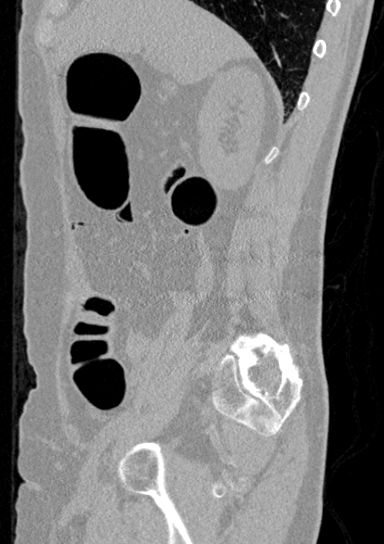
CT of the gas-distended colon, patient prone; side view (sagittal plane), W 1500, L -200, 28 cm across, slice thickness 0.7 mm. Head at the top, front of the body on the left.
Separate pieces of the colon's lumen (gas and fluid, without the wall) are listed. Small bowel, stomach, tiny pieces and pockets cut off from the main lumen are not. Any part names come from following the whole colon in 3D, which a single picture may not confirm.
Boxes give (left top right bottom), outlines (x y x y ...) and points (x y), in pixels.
The plane lies 6 cm right of the midline. The open lumen of the colon shows in 6 places.
Transverse colon near the hepatic flexure at (67 53 139 120): 4.6 cm wide, gas only. Sigmoid colon at (71 341 124 408): 3.2 cm wide, gas only. Transverse colon at (73 127 128 209): 3.9 cm wide, filled with gas. Sigmoid colon at (75 322 106 333): 0.8 cm wide, filled with gas. Sigmoid colon at outline (93 298 109 302 113 306 113 310 104 315 94 310 91 310 90 308 85 308 84 306 86 302 89 299): 1.0 cm wide, filled with gas. Cecum at (172 177 215 224): 3.1 cm wide, filled with gas.